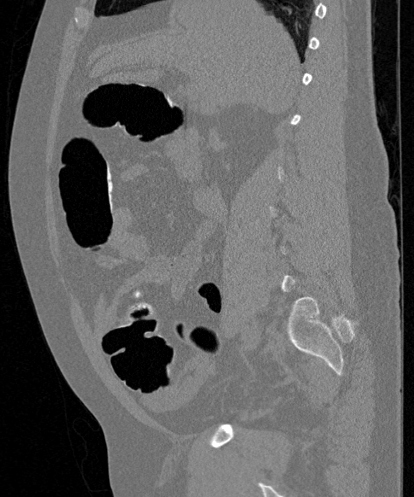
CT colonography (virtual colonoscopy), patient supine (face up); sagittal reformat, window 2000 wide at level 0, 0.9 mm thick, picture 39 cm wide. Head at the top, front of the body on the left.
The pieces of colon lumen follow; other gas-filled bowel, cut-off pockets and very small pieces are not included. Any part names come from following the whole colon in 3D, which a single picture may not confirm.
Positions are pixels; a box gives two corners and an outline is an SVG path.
The plane lies 4 cm right of the midline. 5 separate pieces of colon lumen.
1. Colonic loop: x1=59 y1=138 x2=114 y2=247; 4.8 cm wide; under 5% fluid, tagged bright, near 920 HU, up to 5 mm deep, fluid at x1=106 y1=172 x2=110 y2=179 and x1=107 y1=181 x2=111 y2=190.
2. Colonic loop: x1=83 y1=84 x2=182 y2=141; 4.5 cm wide; gas, with bright residue at its wall.
3. Colonic loop: outline M140 320L155 321L152 330L143 332L145 338L157 336L172 349L170 360L164 367L167 383L148 392L139 387L132 388L114 370L111 358L123 353L126 348L120 347L107 353L102 345L103 337L111 330L128 327Z; 4.2 cm wide; gas-filled; some tagged residue lies along the wall.
4. Colonic loop: x1=132 y1=309 x2=147 y2=317; 0.6 cm wide; gas-filled; some tagged residue lies along the wall.
5. Colonic loop: x1=191 y1=328 x2=216 y2=350; 1.6 cm wide; gas only.